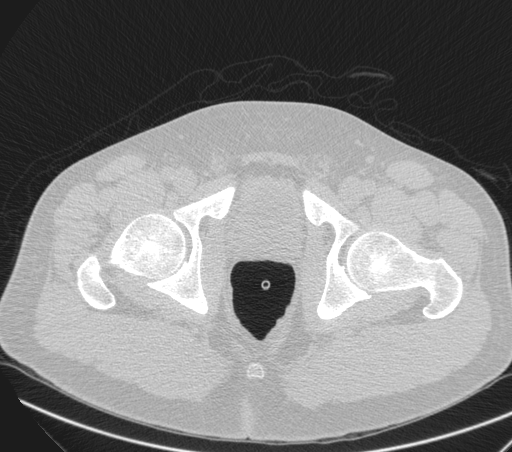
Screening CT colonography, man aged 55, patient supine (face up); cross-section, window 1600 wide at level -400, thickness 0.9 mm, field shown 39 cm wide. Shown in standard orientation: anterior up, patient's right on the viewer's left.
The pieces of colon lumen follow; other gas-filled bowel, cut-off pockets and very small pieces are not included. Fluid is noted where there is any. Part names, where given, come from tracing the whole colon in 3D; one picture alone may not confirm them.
Positions are pixels; a box gives two corners and an outline is an SVG path.
Height: about 17 cm below the iliac crests. One piece of colon lumen.
| Part | Side | Place | Width |
| --- | --- | --- | --- |
| rectum | near the midline | x1=231 y1=262 x2=294 y2=339 | 4.3 cm |